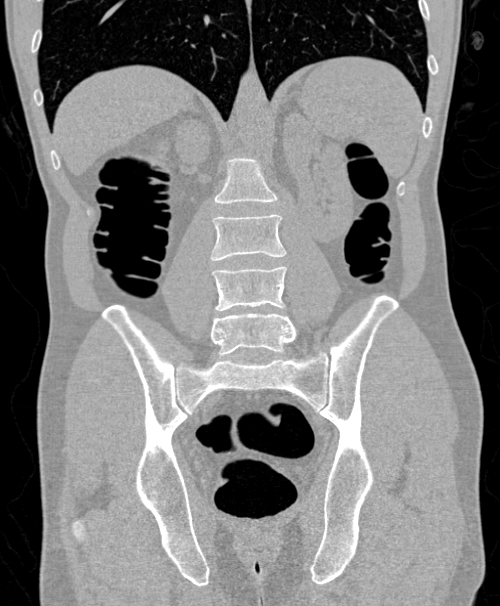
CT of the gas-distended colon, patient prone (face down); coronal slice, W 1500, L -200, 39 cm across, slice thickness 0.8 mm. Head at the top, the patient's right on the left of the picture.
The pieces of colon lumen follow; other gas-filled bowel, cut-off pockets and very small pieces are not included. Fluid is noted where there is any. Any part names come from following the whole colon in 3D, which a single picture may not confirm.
Positions are pixels; a box gives two corners and an outline is an SVG path.
7 separate pieces of colon lumen.
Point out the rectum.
Near the midline, x1=215 y1=460 x2=296 y2=517, 4.2 cm wide.
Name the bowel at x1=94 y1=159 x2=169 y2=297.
Ascending colon near the right colic (hepatic) flexure, 3.5 cm wide.
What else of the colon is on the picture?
Sigmoid colon, near the midline, x1=196 y1=416 x2=231 y2=451, 1.9 cm wide.
Upper rectum or lowest sigmoid colon, x1=238 y1=403 x2=313 y2=458, 3.0 cm wide.
Descending colon, on the patient's left, x1=345 y1=203 x2=390 y2=283, 2.2 cm wide.
Descending colon, on the patient's left, x1=346 y1=143 x2=372 y2=158, 1.1 cm wide.
Descending colon, on the patient's left, x1=348 y1=159 x2=387 y2=199, 2.6 cm wide.